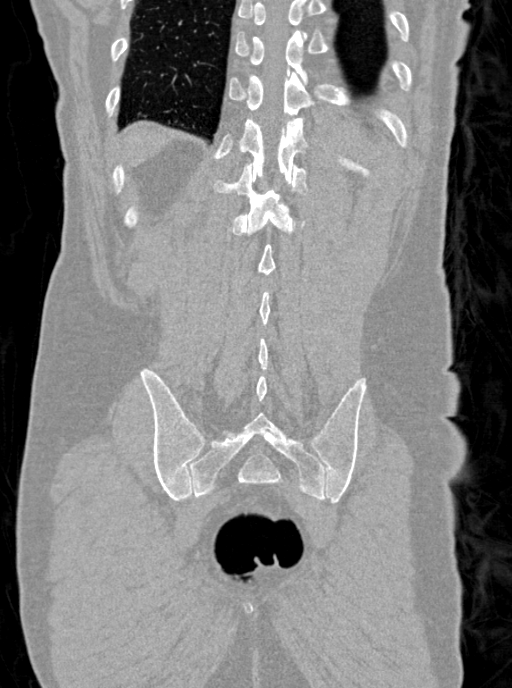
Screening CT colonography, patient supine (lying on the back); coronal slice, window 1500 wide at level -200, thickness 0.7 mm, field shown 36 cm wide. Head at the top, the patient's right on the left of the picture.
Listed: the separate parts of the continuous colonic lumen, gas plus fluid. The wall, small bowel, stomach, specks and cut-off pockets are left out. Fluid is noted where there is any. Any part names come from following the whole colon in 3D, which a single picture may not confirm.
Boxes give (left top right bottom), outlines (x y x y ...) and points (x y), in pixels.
One piece of colon lumen.
1. Rectum near the sigmoid colon, near the midline: (215 515 302 573); 3.0 cm wide.